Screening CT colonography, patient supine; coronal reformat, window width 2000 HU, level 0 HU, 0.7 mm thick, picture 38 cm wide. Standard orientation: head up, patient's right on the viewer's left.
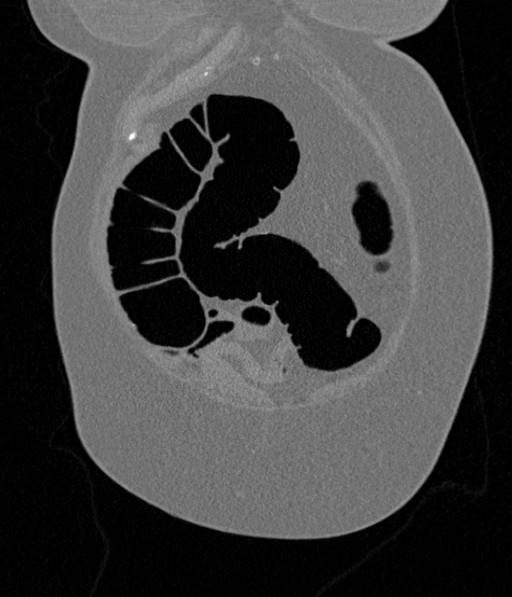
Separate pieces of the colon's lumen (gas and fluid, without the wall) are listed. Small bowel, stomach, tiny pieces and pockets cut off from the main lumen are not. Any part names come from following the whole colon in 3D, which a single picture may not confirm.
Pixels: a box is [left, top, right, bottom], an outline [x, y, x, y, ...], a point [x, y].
Colon lumen: 6 pieces.
Colonic loop, on the patient's right, at outline [163, 133, 188, 168, 199, 176, 199, 183, 193, 196, 177, 209, 137, 194, 175, 218, 170, 229, 158, 225, 146, 228, 170, 233, 174, 238, 173, 254, 140, 263, 173, 260, 178, 273, 118, 289, 108, 250, 115, 195, 118, 189, 130, 190, 123, 182, 144, 158, 162, 148]: 3.7 cm wide, filled with gas. Colonic loop, on the patient's right, at [120, 278, 204, 346]: 4.6 cm wide, filled with gas. Colonic loop, near the midline, at outline [185, 119, 189, 120, 210, 144, 210, 156, 201, 170, 190, 163, 170, 132, 170, 129, 175, 124]: 2.0 cm wide, no fluid. Colonic loop, on the patient's left, at outline [211, 95, 270, 103, 290, 125, 288, 140, 299, 156, 285, 187, 272, 186, 279, 194, 273, 210, 212, 247, 223, 250, 237, 240, 240, 250, 247, 237, 272, 234, 305, 249, 353, 304, 356, 315, 345, 336, 360, 319, 378, 329, 378, 344, 366, 356, 334, 370, 309, 365, 289, 323, 276, 312, 277, 299, 265, 303, 260, 291, 250, 300, 210, 296, 184, 271, 179, 256, 185, 219, 225, 161, 218, 150, 230, 138, 228, 132, 215, 141, 210, 135]: 5.0 cm wide, gas-filled, no fluid. Colonic loop, near the midline, at [190, 105, 204, 129]: 0.8 cm wide, gas-filled, no fluid. Colonic loop, on the patient's left, at [353, 183, 391, 253]: 2.5 cm wide, gas only.